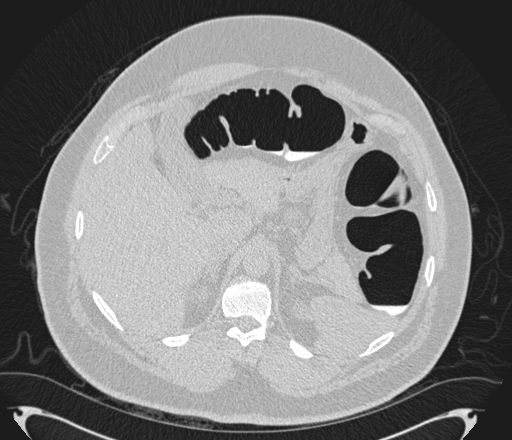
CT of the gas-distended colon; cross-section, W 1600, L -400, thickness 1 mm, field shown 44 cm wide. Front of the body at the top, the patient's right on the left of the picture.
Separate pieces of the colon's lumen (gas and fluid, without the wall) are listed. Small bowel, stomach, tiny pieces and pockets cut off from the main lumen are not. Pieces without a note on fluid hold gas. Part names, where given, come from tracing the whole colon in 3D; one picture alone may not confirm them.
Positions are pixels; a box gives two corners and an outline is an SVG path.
Position: supine (lying on the back), as the fluid layers on the posterior side.
The slice lies about 16 cm above the iliac crests. 4 separate pieces of colon lumen.
Transverse colon near the hepatic flexure, across the midline, at x1=185 y1=85 x2=344 y2=160: 3.9 cm wide, fluid fills about 5%, tagged bright, near 410 HU, up to 11 mm deep, fluid at x1=269 y1=148 x2=318 y2=160. Transverse colon near the left colic (splenic) flexure, on the patient's left, at x1=346 y1=151 x2=398 y2=205: 3.4 cm wide. Descending colon near the left colic (splenic) flexure, on the patient's left, at x1=347 y1=210 x2=422 y2=314: 3.9 cm wide, fluid fills about 5%, tagged bright, near 400 HU, up to 9 mm deep, fluid at x1=370 y1=304 x2=406 y2=314. Transverse colon, on the patient's left, at x1=378 y1=196 x2=397 y2=206: 0.7 cm wide.